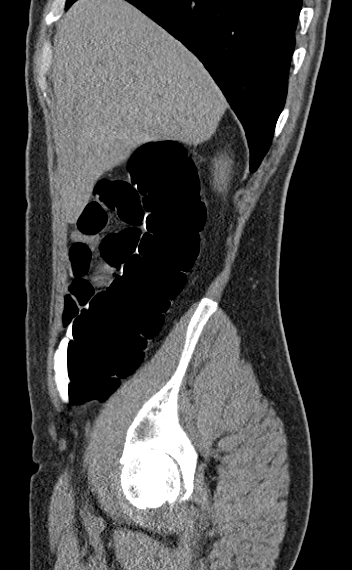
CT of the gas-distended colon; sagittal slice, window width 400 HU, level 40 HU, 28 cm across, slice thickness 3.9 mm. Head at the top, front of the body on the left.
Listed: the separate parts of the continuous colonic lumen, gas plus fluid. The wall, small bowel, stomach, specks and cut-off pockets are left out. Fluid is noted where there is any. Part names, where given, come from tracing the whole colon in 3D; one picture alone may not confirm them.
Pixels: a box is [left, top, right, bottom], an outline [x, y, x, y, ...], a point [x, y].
Patient prone (face down): fluid settles along the front wall.
The plane lies 9 cm right of the midline. The open lumen of the colon shows in one place.
1. Loop of colon: outline [165, 141, 180, 145, 195, 171, 205, 212, 196, 231, 197, 253, 188, 269, 177, 270, 184, 281, 174, 297, 164, 297, 168, 306, 159, 312, 158, 330, 151, 337, 137, 333, 145, 345, 135, 367, 123, 377, 109, 375, 117, 385, 103, 398, 65, 400, 55, 379, 55, 354, 82, 310, 124, 274, 131, 257, 144, 257, 142, 238, 155, 234, 147, 228, 152, 211, 144, 203, 151, 193, 133, 182, 130, 161, 144, 146]; 5.4 cm wide; about 5% fluid, tagged (750 HU), up to 16 mm deep, fluid at [55, 327, 74, 400].